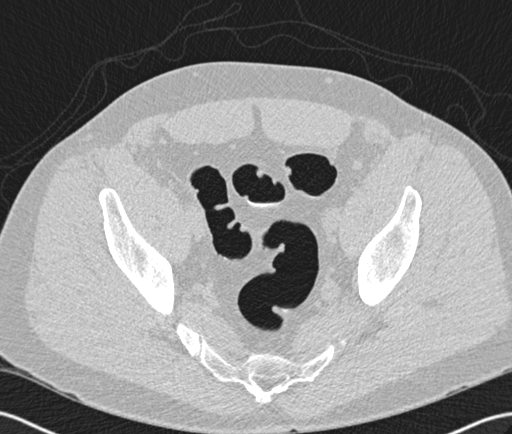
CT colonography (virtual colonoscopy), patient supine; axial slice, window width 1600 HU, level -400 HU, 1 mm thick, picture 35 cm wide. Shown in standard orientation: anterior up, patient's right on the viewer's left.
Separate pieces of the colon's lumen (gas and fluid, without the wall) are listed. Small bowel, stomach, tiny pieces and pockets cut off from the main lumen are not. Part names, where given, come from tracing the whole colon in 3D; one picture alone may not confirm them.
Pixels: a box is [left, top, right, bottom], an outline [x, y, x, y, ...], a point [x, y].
Height: about 12 cm below the iliac crests. The open lumen of the colon shows in 4 places.
1. Sigmoid colon, near the midline: outline [206, 166, 215, 169, 225, 184, 227, 201, 216, 203, 212, 208, 216, 211, 231, 209, 233, 218, 226, 224, 226, 228, 230, 230, 238, 223, 238, 230, 247, 233, 250, 238, 250, 248, 241, 257, 223, 255, 215, 248, 206, 210, 197, 195, 199, 189, 191, 180, 197, 170]; 1.9 cm wide; gas only.
2. Sigmoid colon, near the midline: outline [245, 165, 256, 167, 255, 175, 259, 179, 265, 175, 270, 178, 274, 186, 277, 183, 282, 186, 283, 197, 278, 200, 277, 205, 253, 206, 249, 203, 250, 199, 247, 194, 241, 195, 237, 191, 233, 183, 233, 175, 235, 171]; 1.9 cm wide; fluid fills about 10%, tagged bright, near 340 HU, up to 5 mm deep, fluid at [249, 200, 278, 206].
3. Sigmoid colon near the rectum, near the midline: outline [280, 221, 304, 225, 312, 233, 317, 270, 301, 302, 295, 306, 271, 306, 270, 310, 281, 320, 278, 327, 271, 329, 249, 321, 238, 301, 247, 283, 276, 272, 273, 261, 284, 252, 285, 244, 280, 242, 270, 247, 264, 244, 264, 236]; 2.8 cm wide; no fluid.
4. Sigmoid colon, on the patient's left: [286, 154, 336, 195]; 2.6 cm wide; gas-filled, no fluid.